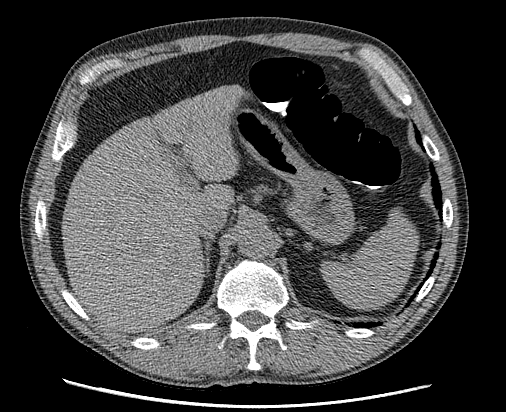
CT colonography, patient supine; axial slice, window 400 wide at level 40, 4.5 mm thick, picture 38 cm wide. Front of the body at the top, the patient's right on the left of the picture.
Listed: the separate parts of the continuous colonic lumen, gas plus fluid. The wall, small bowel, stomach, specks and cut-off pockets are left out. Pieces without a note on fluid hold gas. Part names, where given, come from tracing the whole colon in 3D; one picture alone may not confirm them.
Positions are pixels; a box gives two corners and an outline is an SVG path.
The slice lies about 14 cm above the iliac crests. Colon lumen: one piece.
1. Splenic flexure running into the transverse colon, on the patient's left: outline M286 58L302 63L293 70L298 83L305 77L309 64L320 70L322 82L316 90L325 87V91L319 99L333 96L339 103V111L331 121L335 124L345 114L362 124L356 143L366 129L378 134V145L384 137L388 139L399 161L393 181L369 188L365 182L335 172L318 161L287 123V110L297 99L296 92L284 99V113L263 103L251 84L253 68L263 61Z; 3.2 cm wide; under 5% fluid, tagged bright, near 1220 HU, up to 10 mm deep, fluid at x1=263 y1=100 x2=285 y2=113.